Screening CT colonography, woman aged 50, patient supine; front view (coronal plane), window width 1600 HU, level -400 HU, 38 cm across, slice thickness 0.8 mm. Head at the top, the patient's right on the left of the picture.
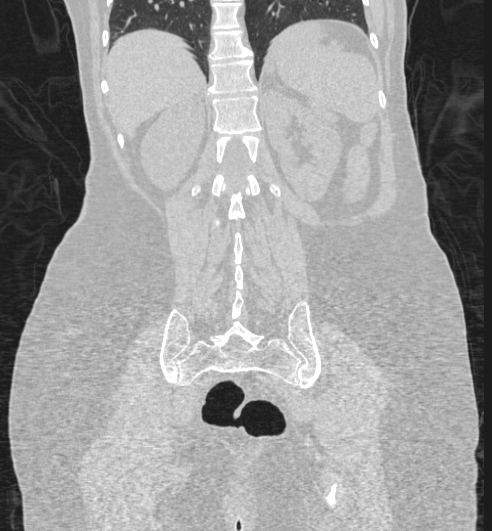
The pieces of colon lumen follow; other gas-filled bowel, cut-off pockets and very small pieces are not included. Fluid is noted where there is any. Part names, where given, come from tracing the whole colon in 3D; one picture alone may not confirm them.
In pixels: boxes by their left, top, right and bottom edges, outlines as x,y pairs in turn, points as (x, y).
Colon lumen: one piece.
1. Rectum near the sigmoid colon, near the midline: outline (224,382,230,382,240,388,243,394,242,400,232,412,234,419,238,418,246,404,252,401,269,402,282,414,285,425,282,431,255,436,248,433,243,425,223,426,203,420,202,409,208,393); 2.6 cm wide.